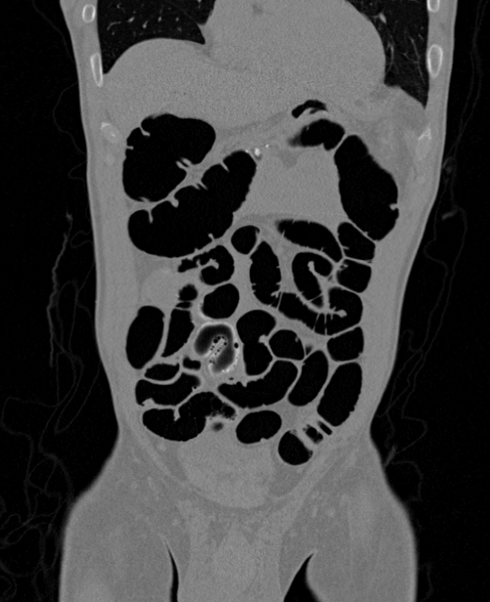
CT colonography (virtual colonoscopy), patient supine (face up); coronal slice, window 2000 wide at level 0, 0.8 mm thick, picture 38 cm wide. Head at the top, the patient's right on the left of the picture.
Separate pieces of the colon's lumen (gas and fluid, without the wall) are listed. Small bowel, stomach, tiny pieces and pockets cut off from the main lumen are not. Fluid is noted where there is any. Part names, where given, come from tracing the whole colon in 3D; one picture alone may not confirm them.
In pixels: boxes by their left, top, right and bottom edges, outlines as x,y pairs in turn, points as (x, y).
The open lumen of the colon shows in 9 places.
Transverse colon near the right colic (hepatic) flexure, on the patient's right, at (l=123, t=115, r=214, b=201): 4.1 cm wide. Cecum, on the patient's right, at (l=126, t=306, r=163, b=368): 2.5 cm wide. Transverse colon, on the patient's right, at outline (237,152,251,158,254,172,244,199,231,212,231,222,219,237,208,232,209,242,178,256,149,253,134,244,129,233,131,215,143,210,151,223,152,210,157,205,167,201,176,208,176,192,187,186,199,189,198,184,207,189,202,181,205,172,215,165,228,172,224,160): 3.8 cm wide. Sigmoid colon, near the midline, at (l=236, t=411, r=280, b=442): 2.1 cm wide. Sigmoid colon, on the patient's left, at (l=279, t=432, r=308, b=464): 1.9 cm wide. Transverse colon, on the patient's left, at (l=299, t=120, r=343, b=148): 1.7 cm wide. Sigmoid colon, on the patient's left, at (l=307, t=427, r=321, b=440): 0.6 cm wide. Sigmoid colon, on the patient's left, at (l=318, t=362, r=360, b=425): 2.5 cm wide. Transverse colon, on the patient's left, at outline (349,136,356,136,361,141,367,155,390,175,396,187,396,202,388,206,392,211,397,210,397,216,380,239,373,239,367,230,358,226,349,217,341,200,340,174,334,157): 4.0 cm wide.